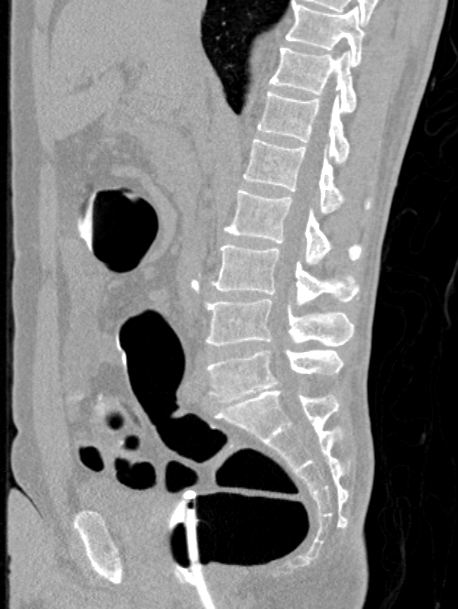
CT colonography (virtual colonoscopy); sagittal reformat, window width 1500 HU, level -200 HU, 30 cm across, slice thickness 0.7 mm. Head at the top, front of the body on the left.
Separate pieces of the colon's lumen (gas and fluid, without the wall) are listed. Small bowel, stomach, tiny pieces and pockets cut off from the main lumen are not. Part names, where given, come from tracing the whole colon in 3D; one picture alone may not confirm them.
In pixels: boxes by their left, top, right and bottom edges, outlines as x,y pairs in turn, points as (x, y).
The fluid lies against the anterior wall of the bowel, so the patient is prone.
The plane lies in the midline. The open lumen of the colon shows in 6 places.
Transverse colon at (l=78, t=191, r=157, b=271): 4.3 cm wide, fluid fills about 15%, tagged (480 HU), up to 13 mm deep, fluid at (l=78, t=193, r=97, b=250). Sigmoid colon near the rectum at outline (145,311,162,317,177,337,183,354,183,371,174,392,177,408,169,417,194,415,210,430,221,431,225,436,220,449,203,461,170,449,133,391,120,331,127,320): 3.7 cm wide, gas, with bright residue at its wall. Sigmoid colon at (l=126, t=436, r=137, b=449): 0.7 cm wide, gas only. Rectum at (l=171, t=524, r=188, b=565): 1.0 cm wide, gas-filled; some tagged residue lies along the wall. Rectum at (l=197, t=494, r=308, b=564): 4.5 cm wide, gas-filled, no fluid. Rectum at outline (241,450,256,451,276,463,294,484,297,493,219,485,216,479,217,471,229,457): 2.5 cm wide, gas-filled, no fluid.